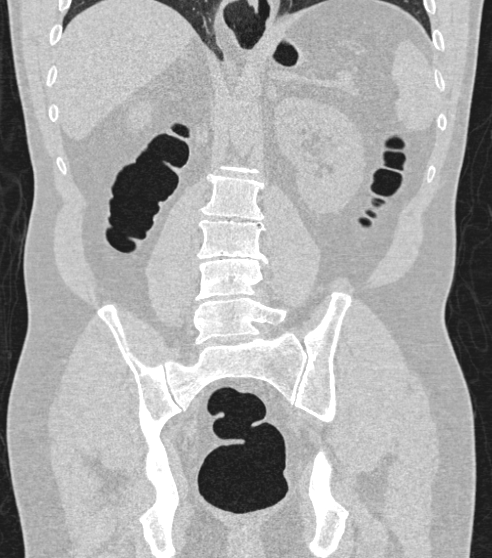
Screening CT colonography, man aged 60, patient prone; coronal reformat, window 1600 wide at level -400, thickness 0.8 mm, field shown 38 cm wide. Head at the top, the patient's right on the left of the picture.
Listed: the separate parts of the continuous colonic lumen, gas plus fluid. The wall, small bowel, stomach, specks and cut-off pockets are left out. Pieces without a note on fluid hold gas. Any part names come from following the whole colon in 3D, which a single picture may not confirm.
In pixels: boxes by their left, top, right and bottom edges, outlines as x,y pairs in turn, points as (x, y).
6 separate pieces of colon lumen.
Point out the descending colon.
On the patient's left, (l=372, t=169, r=400, b=195), 1.9 cm wide; on the patient's left, (l=384, t=152, r=404, b=169), 1.2 cm wide; on the patient's left, (l=386, t=138, r=403, b=147), 0.7 cm wide.
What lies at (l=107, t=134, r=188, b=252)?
Ascending colon near the hepatic flexure, 3.7 cm wide.
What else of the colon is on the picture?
Hepatic flexure, on the patient's right, (l=173, t=125, r=188, b=136), 0.7 cm wide.
Rectum near the sigmoid colon, across the midline, (l=198, t=388, r=287, b=512), 5.3 cm wide.